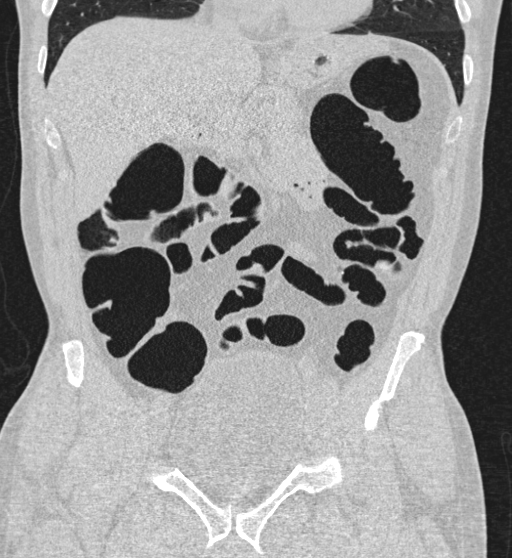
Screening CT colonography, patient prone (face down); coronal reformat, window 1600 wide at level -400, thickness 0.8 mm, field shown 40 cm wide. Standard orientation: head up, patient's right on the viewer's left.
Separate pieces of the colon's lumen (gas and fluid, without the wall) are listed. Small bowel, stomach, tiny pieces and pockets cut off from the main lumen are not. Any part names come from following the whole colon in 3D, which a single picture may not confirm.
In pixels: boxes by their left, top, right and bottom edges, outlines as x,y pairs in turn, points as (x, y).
Colon lumen: 9 pieces.
Ascending colon, on the patient's right, at (l=83, t=247, r=169, b=356): 4.9 cm wide, filled with gas. Transverse colon running into the right colic (hepatic) flexure, on the patient's right, at (l=105, t=143, r=183, b=219): 4.3 cm wide, filled with gas. Cecum, on the patient's right, at (l=128, t=321, r=206, b=392): 4.4 cm wide, gas only. Sigmoid colon, near the midline, at (l=223, t=327, r=241, b=341): 1.1 cm wide, filled with gas. Sigmoid colon, on the patient's left, at (l=247, t=315, r=304, b=345): 2.4 cm wide, filled with gas. Descending colon, on the patient's left, at outline (330,94,342,95,362,110,367,116,363,126,379,132,379,142,393,147,392,159,399,162,401,181,412,183,409,191,413,196,405,208,381,213,372,208,372,200,360,199,326,165,312,138,311,117,318,102): 4.3 cm wide, no fluid. Sigmoid-descending junction, on the patient's left, at (l=335, t=320, r=373, b=370): 2.3 cm wide, gas-filled, no fluid. Sigmoid colon, on the patient's left, at outline (352,265,357,265,373,274,374,279,384,290,384,296,381,301,374,305,363,302,358,298,360,292,358,290,351,290,349,288,349,282,343,281,344,270): 1.8 cm wide, gas-filled, no fluid. Splenic flexure running into the transverse colon, on the patient's left, at (l=351, t=56, r=419, b=121): 3.9 cm wide, gas-filled, no fluid.